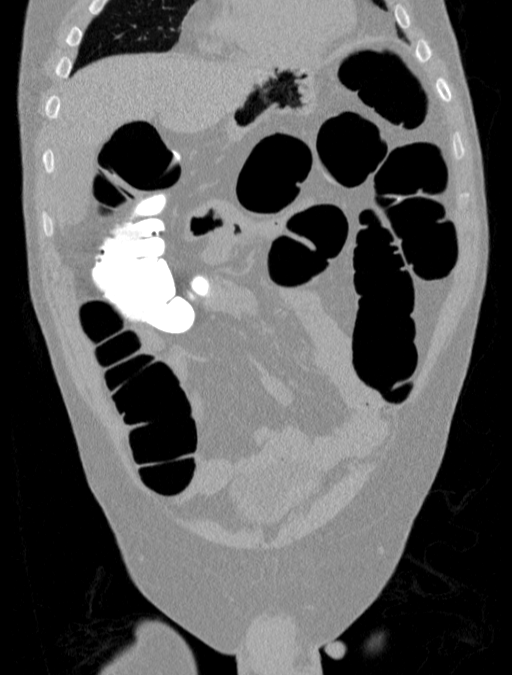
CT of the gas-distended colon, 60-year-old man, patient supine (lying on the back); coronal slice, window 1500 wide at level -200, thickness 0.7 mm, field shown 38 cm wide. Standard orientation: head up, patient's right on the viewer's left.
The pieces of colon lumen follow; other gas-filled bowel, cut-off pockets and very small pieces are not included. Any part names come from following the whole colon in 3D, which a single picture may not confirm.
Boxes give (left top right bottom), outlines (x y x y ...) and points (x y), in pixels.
Colon lumen: 16 pieces.
1. Ascending colon, on the patient's right: (80 301 121 341); 2.6 cm wide; gas only.
2. Transverse colon, on the patient's right: outline (147 219 161 221 164 228 157 236 164 244 163 251 155 258 164 261 172 279 172 293 165 300 167 303 175 296 184 299 193 312 192 321 183 332 166 331 131 319 108 298 107 291 92 275 103 254 104 241 114 236 112 229); 4.5 cm wide; fluid-filled, almost no gas, tagged (870 HU).
3. Ascending colon near the right colic (hepatic) flexure, on the patient's right: outline (98 175 100 175 110 183 124 199 115 206 107 205 105 202 100 201 94 194 94 182); 1.5 cm wide; gas-filled, no fluid.
4. Ascending colon, on the patient's right: outline (125 332 131 332 135 335 139 347 112 363 107 365 101 364 97 357 97 348 108 340); 1.6 cm wide; gas-filled, no fluid.
5. Right colic (hepatic) flexure, on the patient's right: outline (137 122 152 126 171 153 163 173 179 167 178 177 172 184 145 190 130 184 113 168 103 167 99 163 99 154 114 133 124 125); 4.1 cm wide; filled with gas.
6. Cecum near the ascending colon, on the patient's right: outline (140 355 152 357 142 369 159 362 171 371 194 422 194 450 166 461 192 459 194 464 187 485 171 494 160 493 143 481 141 468 167 462 135 460 130 434 149 422 124 420 126 413 119 411 113 395 127 381 110 389 105 377 108 370); 4.0 cm wide; gas only.
7. Transverse colon near the right colic (hepatic) flexure, on the patient's right: outline (159 194 165 197 165 204 159 212 148 215 137 215 131 218 133 210 142 199); 1.4 cm wide; filled with fluid, tagged bright, near 1140 HU.
8. Transverse colon, on the patient's right: (192 277 208 294); 1.1 cm wide; filled with fluid, contrast-tagged, about 1100 HU.
9. Sigmoid colon, near the midline: (237 133 311 212); 4.2 cm wide; filled with gas.
10. Sigmoid colon, on the patient's left: outline (321 205 336 207 345 217 347 230 340 250 327 257 325 267 306 281 293 285 276 282 269 269 273 242 283 236 314 252 316 245 287 224 294 215); 3.2 cm wide; gas only.
11. Transverse colon, on the patient's left: (317 112 386 186); 4.6 cm wide; gas-filled, no fluid.
12. Transverse colon near the splenic flexure, on the patient's left: outline (366 51 395 55 417 81 425 96 425 112 418 125 408 128 403 121 391 122 363 101 358 88 352 89 342 83 339 69 343 62); 3.9 cm wide; no fluid.
13. Sigmoid colon near the descending colon, on the patient's left: (353 210 416 402); 4.5 cm wide; no fluid.
14. Descending colon, on the patient's left: (375 143 446 194); 3.4 cm wide; gas only.
15. Descending colon, on the patient's left: (376 197 393 206); 0.6 cm wide; filled with gas.
16. Descending colon, on the patient's left: (387 198 456 279); 3.7 cm wide; no fluid.